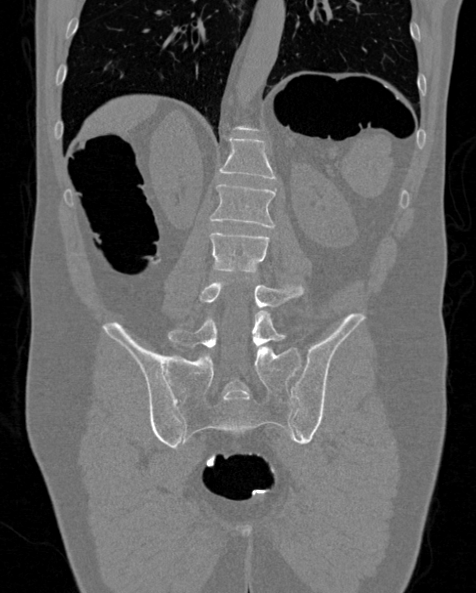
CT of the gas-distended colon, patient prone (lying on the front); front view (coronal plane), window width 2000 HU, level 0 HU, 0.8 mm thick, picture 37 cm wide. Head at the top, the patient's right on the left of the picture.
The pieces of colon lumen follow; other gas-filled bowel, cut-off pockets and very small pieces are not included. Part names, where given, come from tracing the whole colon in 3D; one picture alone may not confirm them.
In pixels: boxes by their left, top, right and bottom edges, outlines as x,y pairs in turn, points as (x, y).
3 separate pieces of colon lumen.
1. Loop of colon, on the patient's right: outline (107,135,118,136,129,144,142,179,136,186,141,189,157,229,158,238,151,243,155,252,140,257,147,261,137,272,116,269,96,245,95,242,102,243,101,235,93,230,82,205,83,194,77,191,68,169,69,158,73,160,74,153,84,150,88,140); 4.8 cm wide; no fluid.
2. Loop of colon, near the midline: (l=203, t=455, r=273, b=499); 3.3 cm wide; 5% of it is fluid, tagged bright, near 1330 HU, fluid at (l=206, t=460, r=214, b=467) and (l=253, t=488, r=269, b=493).
3. Loop of colon, on the patient's left: (l=274, t=75, r=414, b=139); 4.7 cm wide; no fluid.